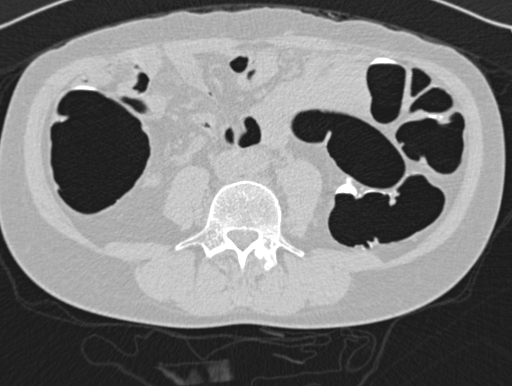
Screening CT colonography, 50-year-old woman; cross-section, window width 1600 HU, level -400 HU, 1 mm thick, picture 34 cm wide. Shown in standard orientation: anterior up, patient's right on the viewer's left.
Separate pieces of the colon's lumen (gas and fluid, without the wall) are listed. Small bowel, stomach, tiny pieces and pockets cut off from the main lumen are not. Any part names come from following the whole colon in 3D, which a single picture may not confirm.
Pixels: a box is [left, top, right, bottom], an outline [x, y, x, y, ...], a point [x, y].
Patient prone (lying on the front): fluid settles along the front wall.
Height: about 2 cm above the top of the iliac crests. Colon lumen: 8 pieces.
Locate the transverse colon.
On the patient's left, [367, 58, 404, 122], 2.4 cm wide, about 5% fluid, tagged (880 HU), up to 5 mm deep, fluid at [372, 58, 394, 65]; on the patient's left, [396, 113, 463, 172], 2.6 cm wide, gas only; on the patient's left, [411, 88, 451, 111], 1.5 cm wide, no fluid; on the patient's left, [412, 69, 429, 95], 1.0 cm wide, gas only.
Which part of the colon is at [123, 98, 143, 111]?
Upper cecum or lowest ascending colon, 0.5 cm wide, filled with gas.
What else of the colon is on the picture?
Ascending colon near the cecum, on the patient's right, [51, 91, 149, 212], 6.0 cm wide, gas, with bright residue at its wall.
Sigmoid colon, on the patient's left, outline [307, 111, 347, 115, 377, 130, 399, 154, 404, 165, 402, 175, 390, 186, 377, 187, 345, 172, 328, 151, 330, 129, 319, 141, 306, 141, 295, 134, 294, 119], 3.4 cm wide, filled with gas.
Descending colon, on the patient's left, [329, 176, 443, 246], 2.9 cm wide, 5% of it is fluid, contrast-tagged, about 1180 HU, up to 10 mm deep, fluid at [336, 182, 357, 196].
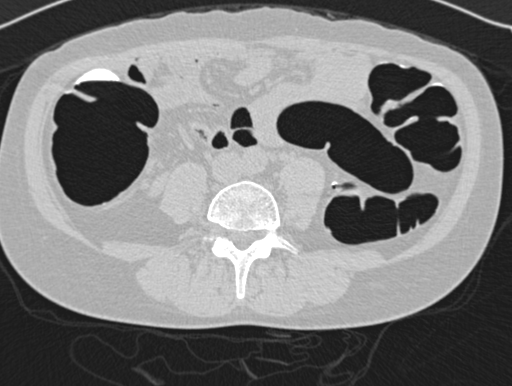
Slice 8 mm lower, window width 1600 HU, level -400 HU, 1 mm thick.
5 separate pieces of colon lumen.
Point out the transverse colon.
On the patient's left, outline [387, 64, 393, 64, 401, 69, 413, 67, 426, 72, 430, 75, 430, 78, 425, 84, 399, 99, 387, 98, 379, 106, 379, 110, 374, 112, 371, 106, 373, 95, 369, 86, 370, 74, 377, 66], 2.2 cm wide, gas only; on the patient's left, outline [430, 87, 446, 90, 456, 107, 452, 115, 435, 117, 438, 122, 454, 126, 458, 136, 449, 151, 459, 147, 460, 156, 456, 165, 448, 170, 440, 170, 428, 162, 415, 159, 411, 151, 396, 140, 396, 132, 417, 122, 418, 115, 413, 114, 393, 126, 385, 123, 386, 113, 412, 102], 2.8 cm wide, no fluid.
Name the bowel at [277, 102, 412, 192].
Sigmoid colon, 3.4 cm wide, gas-filled, no fluid.
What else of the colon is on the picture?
Ascending colon near the cecum, on the patient's right, [52, 69, 157, 205], 5.9 cm wide, fluid fills about 5%, tagged bright, near 1060 HU, up to 11 mm deep, fluid at [76, 69, 119, 85].
Descending colon, on the patient's left, [325, 194, 437, 243], 2.4 cm wide, gas only.
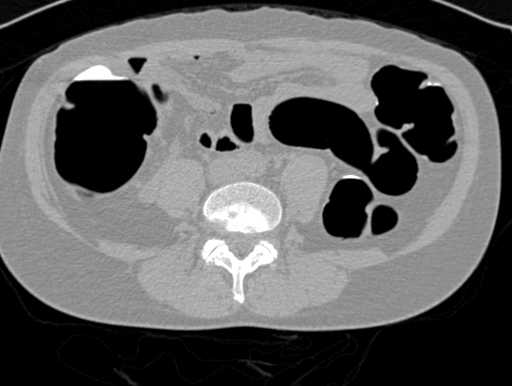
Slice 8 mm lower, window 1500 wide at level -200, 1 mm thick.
5 separate pieces of colon lumen.
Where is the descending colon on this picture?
On the patient's left, [323, 179, 371, 237], 2.7 cm wide, gas, with bright residue at its wall; on the patient's left, [372, 205, 396, 233], 1.6 cm wide, gas-filled, no fluid.
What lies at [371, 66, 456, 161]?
Transverse colon, 2.9 cm wide, no fluid.
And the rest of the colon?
Ascending colon near the cecum, on the patient's right, [55, 65, 155, 192], 5.7 cm wide, fluid fills about 5%, contrast-tagged, about 1070 HU, up to 12 mm deep, fluid at [73, 65, 128, 82].
Sigmoid colon, on the patient's left, outline [295, 98, 327, 101, 355, 113, 369, 134, 371, 164, 390, 150, 380, 145, 378, 133, 384, 130, 393, 134, 416, 163, 416, 177, 410, 188, 399, 194, 385, 193, 362, 169, 343, 160, 329, 147, 287, 144, 276, 138, 269, 117, 278, 105], 3.2 cm wide, gas only.